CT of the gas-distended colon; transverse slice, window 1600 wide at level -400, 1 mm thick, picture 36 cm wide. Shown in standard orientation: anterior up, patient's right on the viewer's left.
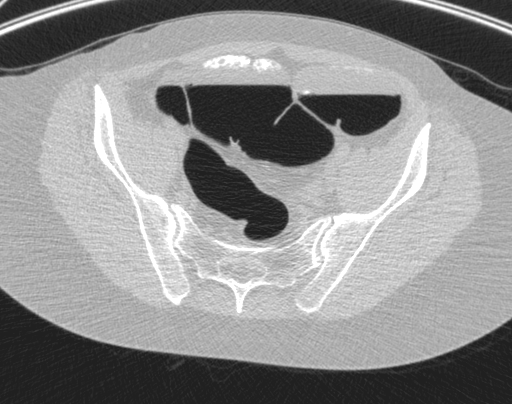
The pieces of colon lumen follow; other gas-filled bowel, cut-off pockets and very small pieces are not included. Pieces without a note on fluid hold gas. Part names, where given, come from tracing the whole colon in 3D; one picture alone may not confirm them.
Pixels: a box is [left, top, right, bottom], an outline [x, y, x, y, ...], a point [x, y].
Position: prone (lying on the front), as the fluid layers on the anterior side.
Level: about 6 cm below the iliac crests. The open lumen of the colon shows in 3 places.
1. Loop of colon, across the midline: outline [226, 54, 266, 58, 280, 66, 288, 78, 285, 87, 290, 90, 291, 101, 272, 124, 275, 126, 297, 105, 331, 134, 328, 152, 295, 165, 252, 157, 242, 149, 238, 138, 234, 140, 229, 135, 225, 143, 197, 127, 187, 88, 181, 89, 187, 122, 180, 122, 160, 108, 160, 81]; 5.8 cm wide; 25% of it is fluid, up to 25 mm deep, fluid at [158, 54, 288, 88].
2. Loop of colon, near the midline: outline [193, 139, 216, 153, 227, 167, 244, 174, 260, 195, 280, 202, 287, 212, 284, 227, 272, 236, 253, 238, 245, 232, 249, 222, 246, 218, 233, 218, 204, 203, 194, 191, 184, 166]; 3.0 cm wide.
3. Loop of colon, on the patient's left: [300, 71, 401, 134]; 3.8 cm wide; 45% of it is fluid, untagged (10 HU), up to 18 mm deep, fluid at [303, 71, 401, 96].